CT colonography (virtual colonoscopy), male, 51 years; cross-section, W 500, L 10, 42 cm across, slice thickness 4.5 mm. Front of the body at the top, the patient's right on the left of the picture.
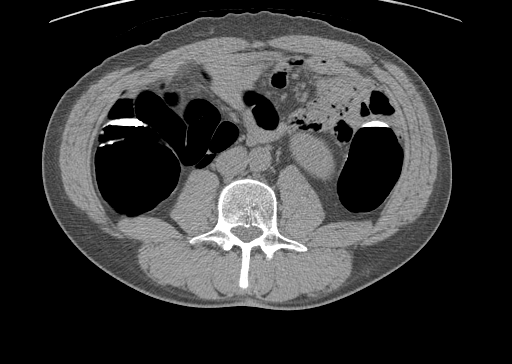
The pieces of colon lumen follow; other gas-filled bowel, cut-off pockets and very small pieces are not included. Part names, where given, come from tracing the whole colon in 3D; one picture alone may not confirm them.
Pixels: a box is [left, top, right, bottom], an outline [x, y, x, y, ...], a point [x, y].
Position: prone, as the fluid layers on the front side.
Height: about 3 cm above the iliac crests. Colon lumen: 2 pieces.
1. Cecum-ascending junction, on the patient's right: [96, 119, 179, 210]; 5.5 cm wide; fluid fills about 5%, contrast-tagged, about 810 HU, up to 7 mm deep, fluid at [110, 119, 143, 127].
2. Descending colon, on the patient's left: [338, 121, 400, 210]; 4.2 cm wide; a little fluid, tagged (820 HU), up to 7 mm deep, fluid at [363, 121, 388, 128].